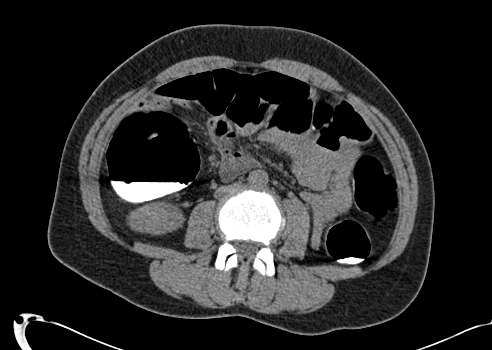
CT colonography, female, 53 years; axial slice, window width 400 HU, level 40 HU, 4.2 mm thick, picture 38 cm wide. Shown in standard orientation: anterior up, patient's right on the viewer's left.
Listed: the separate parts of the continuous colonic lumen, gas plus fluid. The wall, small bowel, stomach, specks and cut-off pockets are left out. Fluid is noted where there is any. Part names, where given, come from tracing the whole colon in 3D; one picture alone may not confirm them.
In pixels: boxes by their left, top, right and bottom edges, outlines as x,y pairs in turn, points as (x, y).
Patient supine (lying on the back): fluid settles along the posterior wall.
Level: about 3 cm above the iliac crests. 5 separate pieces of colon lumen.
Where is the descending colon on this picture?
On the patient's left, (l=328, t=222, r=368, b=262), 3.0 cm wide, fluid fills about 10%, contrast-tagged, about 1010 HU, up to 5 mm deep, fluid at (l=338, t=256, r=362, b=262); on the patient's left, (l=355, t=158, r=395, b=212), 2.8 cm wide.
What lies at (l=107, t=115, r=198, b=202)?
Ascending colon, 4.5 cm wide, about 20% fluid, tagged bright, near 650 HU, up to 19 mm deep, fluid at (l=112, t=179, r=188, b=202).
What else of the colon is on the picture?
Transverse colon, on the patient's left, (l=276, t=101, r=310, b=130), 2.0 cm wide.
Transverse colon, on the patient's left, (l=315, t=109, r=326, b=121), 0.8 cm wide.